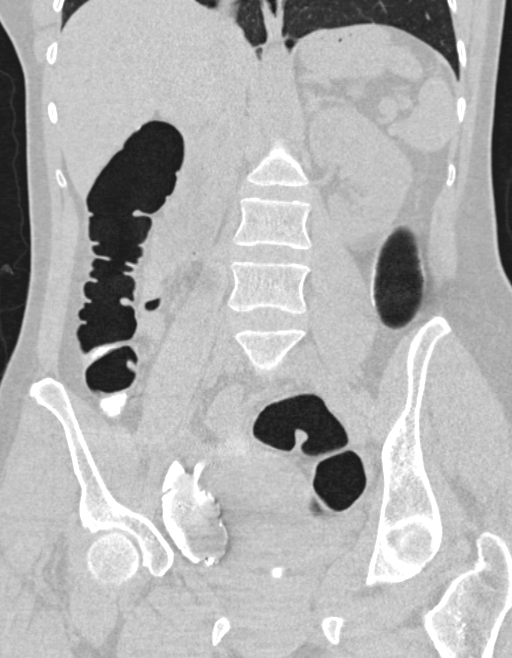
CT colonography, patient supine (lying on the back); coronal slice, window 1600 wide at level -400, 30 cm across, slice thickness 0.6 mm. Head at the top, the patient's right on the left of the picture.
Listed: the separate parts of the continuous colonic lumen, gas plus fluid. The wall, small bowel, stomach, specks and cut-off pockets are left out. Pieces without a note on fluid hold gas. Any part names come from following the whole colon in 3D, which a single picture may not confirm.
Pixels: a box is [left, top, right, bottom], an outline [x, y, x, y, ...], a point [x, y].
The open lumen of the colon shows in 7 places.
| Part | Side | Place | Width | Content |
| --- | --- | --- | --- | --- |
| colonic loop | on the patient's right | outline [150, 121, 162, 121, 175, 128, 182, 139, 182, 159, 174, 172, 172, 190, 162, 204, 153, 212, 139, 208, 131, 212, 133, 217, 150, 220, 145, 237, 136, 244, 139, 256, 135, 262, 126, 260, 124, 264, 131, 269, 121, 272, 133, 281, 132, 299, 121, 297, 118, 302, 133, 310, 135, 328, 130, 338, 100, 343, 85, 351, 78, 335, 80, 326, 87, 324, 79, 313, 85, 303, 92, 302, 85, 293, 85, 285, 98, 282, 91, 276, 95, 259, 111, 260, 93, 249, 100, 243, 90, 237, 90, 217, 94, 213, 89, 211, 87, 199, 115, 154] | 3.7 cm | gas |
| colonic loop | on the patient's right | [86, 347, 136, 391] | 2.0 cm | gas-filled; some tagged residue lies along the wall |
| colonic loop | on the patient's right | [101, 395, 123, 415] | 1.0 cm | fluid-filled, almost no gas, tagged bright, near 1360 HU |
| colonic loop | on the patient's right | [163, 463, 229, 564] | 3.0 cm | filled with fluid, tagged (310 HU) |
| colonic loop | near the midline | [254, 395, 346, 454] | 2.2 cm | gas |
| colonic loop | on the patient's left | [314, 452, 364, 510] | 2.8 cm | gas |
| colonic loop | on the patient's left | [373, 228, 422, 325] | 2.9 cm | a trace of fluid |